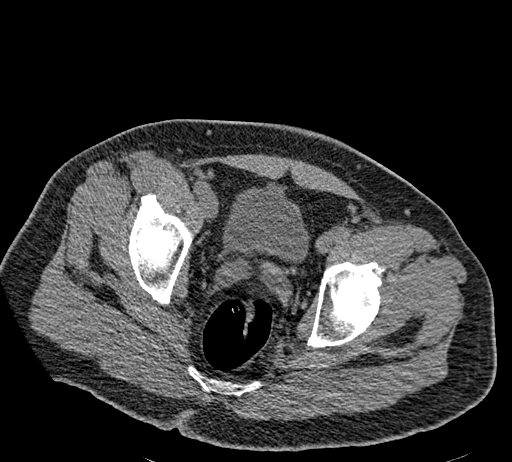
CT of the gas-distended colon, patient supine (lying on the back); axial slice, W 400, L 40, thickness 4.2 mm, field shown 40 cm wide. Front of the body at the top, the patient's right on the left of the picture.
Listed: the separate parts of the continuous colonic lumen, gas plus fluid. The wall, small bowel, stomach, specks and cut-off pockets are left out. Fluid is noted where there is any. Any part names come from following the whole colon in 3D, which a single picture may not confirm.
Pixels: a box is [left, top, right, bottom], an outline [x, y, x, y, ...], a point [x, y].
Level: about 12 cm below the iliac crests. The open lumen of the colon shows in one place.
Rectum, near the midline, at outline [228, 304, 232, 305, 229, 310, 234, 316, 235, 307, 238, 313, 241, 310, 240, 335, 244, 349, 250, 341, 250, 327, 258, 320, 262, 308, 260, 307, 264, 305, 268, 309, 269, 328, 265, 340, 254, 352, 238, 364, 224, 368, 209, 360, 205, 351, 205, 330, 216, 311]: 3.0 cm wide.
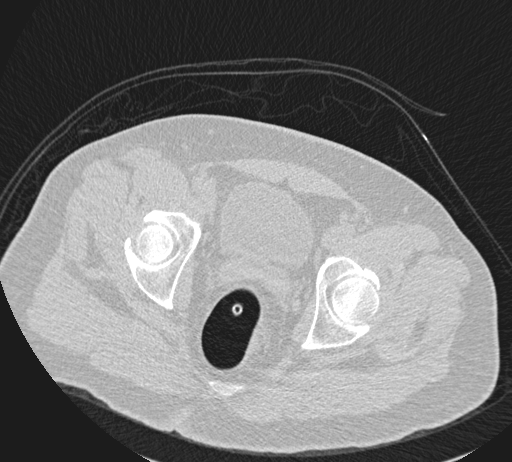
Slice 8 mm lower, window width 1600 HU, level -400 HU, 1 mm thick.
Colon lumen: one piece.
Rectum, near the midline, at [202, 290, 259, 367]: 3.6 cm wide.
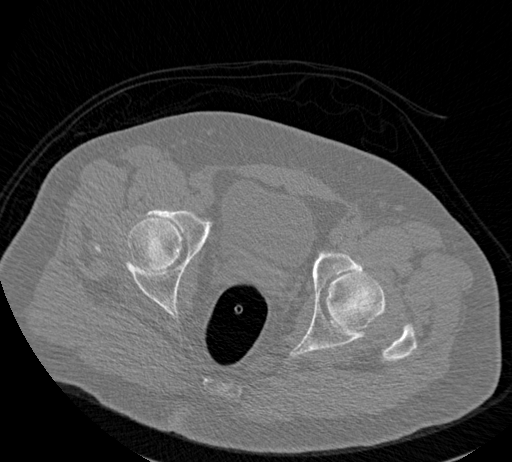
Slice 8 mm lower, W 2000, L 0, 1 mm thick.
The open lumen of the colon shows in one place.
Rectum, near the midline, at [206, 286, 266, 364]: 4.0 cm wide.